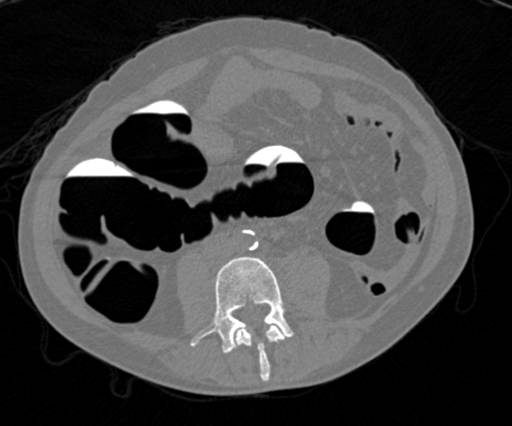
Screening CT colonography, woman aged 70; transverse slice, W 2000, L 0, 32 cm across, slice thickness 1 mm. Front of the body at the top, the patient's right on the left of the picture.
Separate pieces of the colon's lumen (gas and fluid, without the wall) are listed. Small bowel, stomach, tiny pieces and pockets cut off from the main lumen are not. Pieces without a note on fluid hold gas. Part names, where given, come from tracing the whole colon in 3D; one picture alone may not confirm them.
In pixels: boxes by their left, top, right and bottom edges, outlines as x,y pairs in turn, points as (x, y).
Position: prone, as the fluid layers on the front side.
The slice lies about 2 cm above the top of the iliac crests. 6 separate pieces of colon lumen.
| Part | Side | Place | Width | Content |
| --- | --- | --- | --- | --- |
| colonic loop | across the midline | outline (267,146,271,153,275,146,293,150,312,178,308,201,286,214,250,216,241,210,239,215,229,214,221,220,211,211,209,232,189,242,181,232,180,246,172,251,158,245,151,249,133,246,109,230,102,213,99,228,104,242,72,235,60,222,60,214,68,213,60,204,62,185,68,173,84,160,109,160,149,190,155,188,172,200,182,199,193,209,224,191,235,191,240,184,251,188,254,183,272,180,277,175,276,163,249,175,245,172,247,159) | 3.6 cm | about 15% fluid, tagged bright, near 1110 HU, up to 13 mm deep, fluid at (l=246, t=146, r=303, b=166) and (l=67, t=158, r=131, b=178) |
| colonic loop | on the patient's right | (l=64, t=247, r=90, b=274) | 1.5 cm | gas |
| colonic loop | on the patient's right | (l=81, t=261, r=106, b=289) | 0.4 cm | gas |
| colonic loop | on the patient's right | (l=85, t=261, r=157, b=322) | 3.4 cm | gas |
| colonic loop | on the patient's right | outline (157,101,179,104,189,118,187,133,167,119,163,123,171,142,190,144,205,162,203,178,191,187,179,187,141,174,113,154,112,137,117,127,134,111) | 3.2 cm | about 10% fluid, tagged bright, near 1120 HU, up to 9 mm deep, fluid at (l=133, t=101, r=186, b=115) |
| colonic loop | on the patient's left | (l=326, t=202, r=374, b=254) | 2.7 cm | 10% of it is fluid, tagged (1300 HU), up to 8 mm deep, fluid at (l=344, t=202, r=372, b=214) |